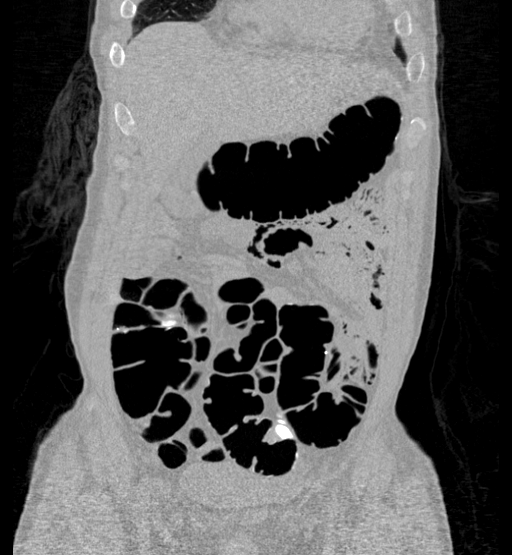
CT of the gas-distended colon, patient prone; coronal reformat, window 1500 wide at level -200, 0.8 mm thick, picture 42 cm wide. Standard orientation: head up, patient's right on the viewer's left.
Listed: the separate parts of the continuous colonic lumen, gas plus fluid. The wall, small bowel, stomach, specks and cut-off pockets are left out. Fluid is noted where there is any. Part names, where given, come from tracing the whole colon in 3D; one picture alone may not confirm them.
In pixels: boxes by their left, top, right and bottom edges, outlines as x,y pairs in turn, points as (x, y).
Colon lumen: 6 pieces.
Cecum, on the patient's right, at outline (121,304,146,310,158,322,150,325,153,328,182,328,186,337,177,340,191,346,190,357,177,360,189,364,184,379,176,388,167,384,154,409,135,417,120,403,114,371,145,360,114,366,112,338,150,325,114,324,116,309): 3.6 cm wide, gas-filled; some tagged residue lies along the wall. Transverse colon, across the midline, at outline (381,97,396,103,398,129,380,168,358,180,349,196,328,199,319,211,306,207,302,217,282,217,280,209,271,221,253,219,251,209,248,218,231,216,220,199,218,209,205,204,199,175,205,168,215,173,213,156,222,145,242,143,245,162,251,145,261,141,274,142,277,150,285,145,288,159,295,139,312,139,320,151,317,139,330,143,324,134,334,134,329,128,334,118,358,105,372,118,365,104): 4.9 cm wide. Sigmoid colon, across the midline, at outline (215,374,252,377,253,388,244,387,241,391,258,396,262,410,258,414,244,415,241,421,248,423,255,419,255,425,264,419,270,421,260,440,262,443,294,442,294,457,287,471,265,474,263,469,256,471,256,455,252,456,248,467,231,456,223,439,239,425,236,422,219,433,204,410,205,404,212,403,209,396,204,398,203,395): 2.9 cm wide, gas, with bright residue at its wall. Sigmoid colon, on the patient's left, at (l=278, t=305, r=332, b=409): 3.2 cm wide, a trace of fluid. Sigmoid colon, on the patient's left, at outline (321,393,330,393,333,403,337,406,341,402,348,403,344,397,363,407,362,412,352,407,359,420,349,429,346,437,343,440,338,438,335,445,324,447,317,446,313,441,309,444,302,441,287,416,287,413,291,411,298,413,311,404,311,410,313,412,316,410): 3.0 cm wide. Junction of the sigmoid and descending colon, on the patient's left, at outline (344,386,352,386,361,389,365,393,365,403,357,400,348,392,343,390,342,388): 0.9 cm wide.